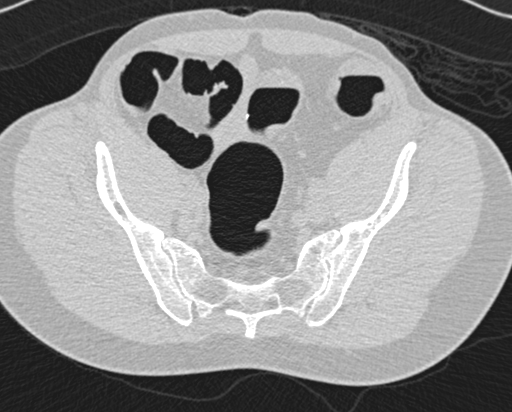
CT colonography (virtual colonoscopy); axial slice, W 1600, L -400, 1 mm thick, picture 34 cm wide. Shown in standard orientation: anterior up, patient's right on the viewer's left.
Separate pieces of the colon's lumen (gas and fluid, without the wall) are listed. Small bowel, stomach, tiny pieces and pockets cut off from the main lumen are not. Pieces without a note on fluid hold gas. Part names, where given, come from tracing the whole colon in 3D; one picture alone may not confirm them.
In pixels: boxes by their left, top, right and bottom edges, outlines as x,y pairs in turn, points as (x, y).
Patient prone (lying on the front): fluid settles along the front wall.
Level: about 8 cm below the top of the iliac crests. Colon lumen: 3 pieces.
| Part | Side | Place | Width | Content |
| --- | --- | --- | --- | --- |
| sigmoid colon near the rectum | near the midline | (l=207, t=142, r=282, b=254) | 4.8 cm | gas |
| sigmoid colon | near the midline | (l=248, t=67, r=300, b=129) | 2.8 cm | 35% of it is fluid, not tagged, about 30 HU, up to 16 mm deep, fluid at (l=257, t=67, r=300, b=90) |
| sigmoid colon | on the patient's left | (l=337, t=53, r=383, b=115) | 2.7 cm | about 40% fluid, untagged (30 HU), up to 18 mm deep, fluid at (l=339, t=53, r=383, b=79) |